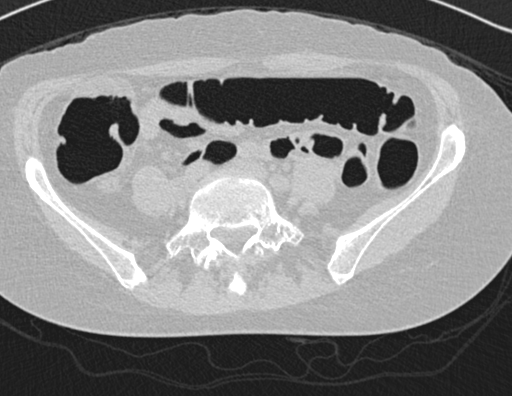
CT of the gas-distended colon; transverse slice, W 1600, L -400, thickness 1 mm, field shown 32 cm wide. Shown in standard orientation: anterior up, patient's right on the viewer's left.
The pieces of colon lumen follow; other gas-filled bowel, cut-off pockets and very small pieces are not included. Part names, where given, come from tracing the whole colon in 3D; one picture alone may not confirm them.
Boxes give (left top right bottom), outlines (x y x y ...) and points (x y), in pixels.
The fluid lies against the front wall of the bowel, so the patient is prone.
Height: about 2 cm below the iliac crests. The open lumen of the colon shows in 4 places.
Ascending colon, on the patient's right, at (57 75 138 182): 3.1 cm wide, about 15% fluid, untagged (0 HU), up to 15 mm deep, fluid at (79 75 131 98). Transverse colon, on the patient's right, at (161 82 186 104): 1.2 cm wide, gas only. Transverse colon, on the patient's left, at outline (246 63 278 73 348 75 276 79 363 79 384 88 386 94 392 93 393 105 402 96 409 98 413 114 397 127 384 130 387 115 382 112 376 132 368 134 358 130 355 122 346 128 339 122 323 120 322 113 302 121 279 118 274 123 256 126 251 117 247 123 236 119 231 124 200 112 194 99 194 83 205 82 205 75): 3.4 cm wide, a trace of fluid. Sigmoid-descending junction, on the patient's left, at (378 139 417 187): 2.3 cm wide, gas-filled, no fluid.